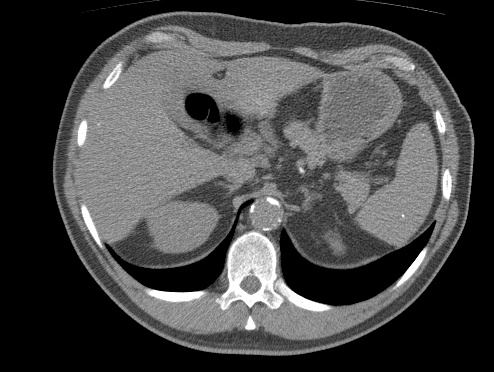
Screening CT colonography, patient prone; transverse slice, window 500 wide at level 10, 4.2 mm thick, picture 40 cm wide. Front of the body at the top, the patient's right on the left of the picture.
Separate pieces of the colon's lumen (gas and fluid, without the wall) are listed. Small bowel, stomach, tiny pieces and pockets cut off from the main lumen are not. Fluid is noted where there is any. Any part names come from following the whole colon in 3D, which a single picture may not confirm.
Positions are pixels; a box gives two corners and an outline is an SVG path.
Level: about 18 cm above the top of the iliac crests. Colon lumen: one piece.
1. Transverse colon running into the right colic (hepatic) flexure, on the patient's right: x1=188 y1=97 x2=216 y2=119; 1.4 cm wide.